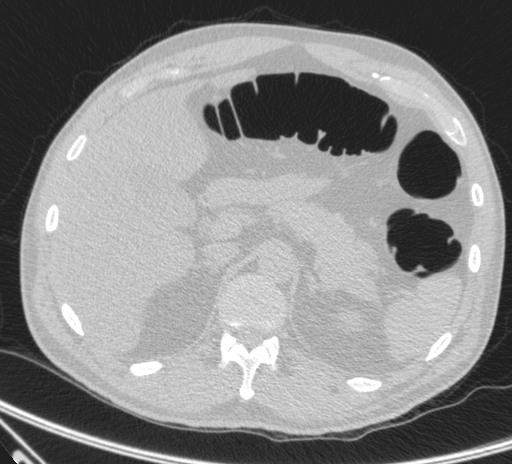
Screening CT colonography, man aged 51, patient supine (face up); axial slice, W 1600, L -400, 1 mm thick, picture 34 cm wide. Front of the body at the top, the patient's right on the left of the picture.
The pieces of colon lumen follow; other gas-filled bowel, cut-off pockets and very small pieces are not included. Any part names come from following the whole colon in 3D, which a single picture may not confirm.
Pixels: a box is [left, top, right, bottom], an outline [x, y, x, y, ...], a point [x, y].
Height: about 16 cm above the top of the iliac crests. The open lumen of the colon shows in 5 places.
1. Transverse colon running into the right colic (hepatic) flexure, on the patient's right: [205, 106, 219, 132]; 0.8 cm wide; gas-filled, no fluid.
2. Transverse colon near the right colic (hepatic) flexure, near the midline: outline [225, 100, 227, 101, 230, 107, 239, 134, 235, 138, 229, 138, 226, 136, 223, 123, 221, 120, 219, 105]; 0.9 cm wide; no fluid.
3. Transverse colon, on the patient's left: [232, 73, 395, 154]; 3.9 cm wide; filled with gas.
4. Descending colon near the splenic flexure, on the patient's left: [388, 209, 460, 271]; 3.1 cm wide; gas only.
5. Transverse colon near the splenic flexure, on the patient's left: [398, 131, 459, 197]; 3.9 cm wide; gas only.
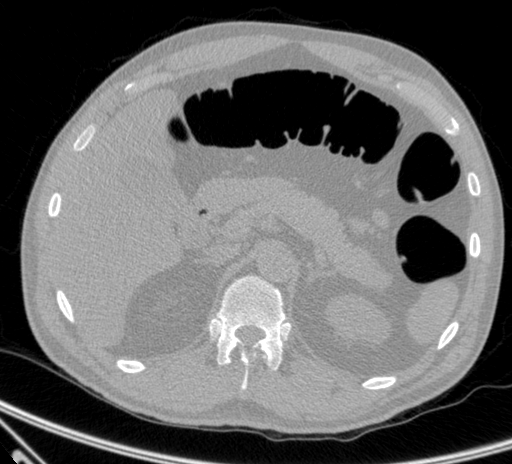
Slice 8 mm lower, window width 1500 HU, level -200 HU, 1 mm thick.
4 separate pieces of colon lumen.
1. Right colic (hepatic) flexure, on the patient's right: [171, 120, 186, 139]; 0.8 cm wide; no fluid.
2. Transverse colon near the right colic (hepatic) flexure, across the midline: [184, 70, 398, 162]; 4.3 cm wide; gas-filled, no fluid.
3. Descending colon, on the patient's left: [397, 216, 465, 282]; 3.5 cm wide; gas only.
4. Transverse colon near the splenic flexure, on the patient's left: [398, 133, 459, 200]; 3.1 cm wide; gas only.
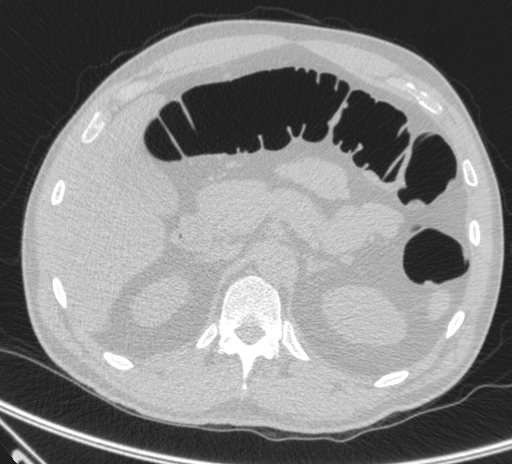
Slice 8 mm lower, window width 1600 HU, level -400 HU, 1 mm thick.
6 separate pieces of colon lumen.
1. Right colic (hepatic) flexure, on the patient's right: outline [156, 119, 163, 127, 180, 158, 164, 159, 156, 156, 150, 151, 146, 144, 145, 135, 151, 123]; 1.6 cm wide; no fluid.
2. Transverse colon running into the right colic (hepatic) flexure, across the midline: [160, 68, 348, 155]; 4.4 cm wide; filled with gas.
3. Transverse colon, on the patient's left: outline [353, 91, 367, 94, 375, 104, 386, 103, 405, 117, 396, 137, 405, 130, 407, 144, 381, 177, 368, 168, 368, 162, 358, 165, 353, 159, 364, 147, 361, 142, 352, 150, 344, 151, 341, 148, 343, 140, 336, 143, 333, 140, 334, 128, 348, 107]; 2.9 cm wide; gas-filled, no fluid.
4. Transverse colon, on the patient's left: [385, 160, 401, 181]; 0.4 cm wide; no fluid.
5. Transverse colon near the splenic flexure, on the patient's left: outline [435, 135, 449, 147, 454, 157, 454, 176, 429, 202, 415, 197, 404, 203, 398, 194, 408, 186, 405, 175, 414, 143, 419, 137, 421, 142]; 3.0 cm wide; filled with gas.
6. Descending colon, on the patient's left: [404, 229, 467, 282]; 3.2 cm wide; no fluid.